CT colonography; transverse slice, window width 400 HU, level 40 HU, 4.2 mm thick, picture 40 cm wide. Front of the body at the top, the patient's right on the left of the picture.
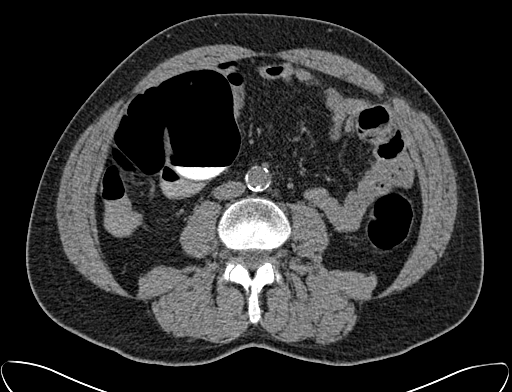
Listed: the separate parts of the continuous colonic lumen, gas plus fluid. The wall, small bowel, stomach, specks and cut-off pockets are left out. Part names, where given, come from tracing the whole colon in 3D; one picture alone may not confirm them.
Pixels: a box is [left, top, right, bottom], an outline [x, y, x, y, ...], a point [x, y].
The fluid lies against the posterior wall of the bowel, so the patient is supine (lying on the back).
Height: about 2 cm above the top of the iliac crests. The open lumen of the colon shows in 2 places.
1. Cecum near the ascending colon, on the patient's right: [116, 71, 238, 178]; 5.1 cm wide; fluid fills about 5%, tagged (310 HU), up to 11 mm deep, fluid at [175, 165, 227, 178].
2. Descending colon, on the patient's left: [369, 196, 410, 247]; 2.4 cm wide; gas-filled, no fluid.
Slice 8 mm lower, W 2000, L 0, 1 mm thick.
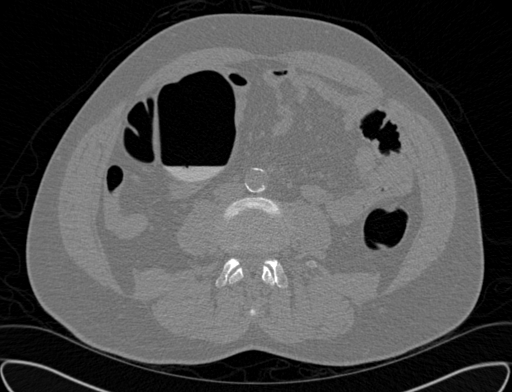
The open lumen of the colon shows in 3 places.
1. Cecum near the ascending colon, on the patient's right: [124, 99, 153, 161]; 1.7 cm wide; gas only.
2. Cecum, on the patient's right: [158, 71, 234, 181]; 5.8 cm wide; 10% of it is fluid, contrast-tagged, about 300 HU, up to 13 mm deep, fluid at [165, 165, 224, 181].
3. Descending colon, on the patient's left: [364, 209, 406, 248]; 2.4 cm wide; filled with gas.
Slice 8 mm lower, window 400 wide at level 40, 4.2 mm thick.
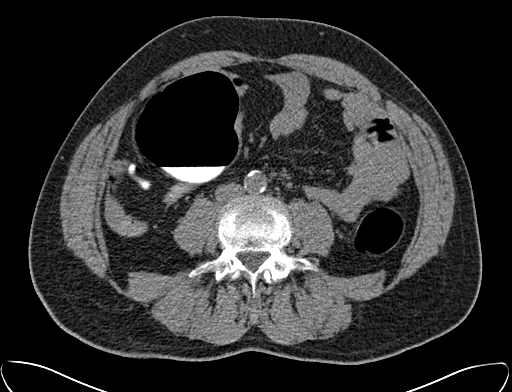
Colon lumen: 2 pieces.
1. Cecum, on the patient's right: [138, 73, 237, 183]; 6.9 cm wide; fluid fills about 10%, tagged bright, near 310 HU, up to 16 mm deep, fluid at [161, 164, 226, 183].
2. Descending colon, on the patient's left: [359, 210, 401, 251]; 2.8 cm wide; gas only.